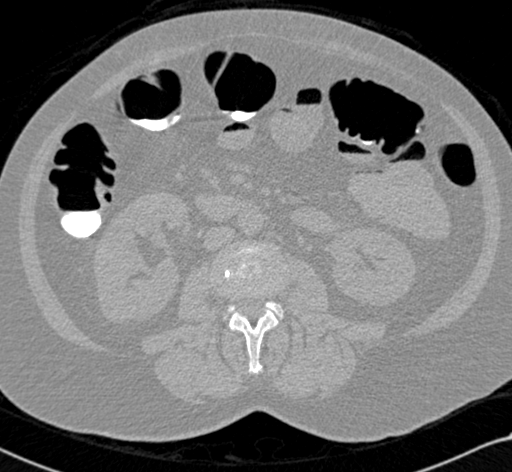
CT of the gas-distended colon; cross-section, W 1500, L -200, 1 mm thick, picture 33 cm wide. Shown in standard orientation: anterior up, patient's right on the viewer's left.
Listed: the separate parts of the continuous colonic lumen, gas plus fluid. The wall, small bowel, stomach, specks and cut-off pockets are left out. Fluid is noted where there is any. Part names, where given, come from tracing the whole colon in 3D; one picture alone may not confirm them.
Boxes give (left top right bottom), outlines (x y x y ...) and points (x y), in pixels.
Patient supine (face up): fluid settles along the posterior wall.
Level: about 4 cm above the top of the iliac crests. The open lumen of the colon shows in 6 places.
1. Ascending colon near the hepatic flexure, on the patient's right: outline (84 123 95 130 106 149 103 154 113 162 114 168 100 164 113 181 109 185 98 176 94 178 92 189 99 205 98 226 89 235 78 237 64 228 59 188 50 180 50 174 53 170 64 171 70 167 68 163 56 163 55 156 59 150 68 147 62 141 65 134); 2.4 cm wide; 20% of it is fluid, tagged bright, near 1050 HU, up to 20 mm deep, fluid at (63 208 98 237).
2. Transverse colon near the hepatic flexure, on the patient's right: (122 70 180 129); 2.6 cm wide; about 20% fluid, tagged (1390 HU), up to 12 mm deep, fluid at (131 112 178 129).
3. Transverse colon, on the patient's right: (205 52 224 81); 0.9 cm wide.
4. Transverse colon, near the midline: (215 53 275 111); 3.2 cm wide; gas, with bright residue at its wall.
5. Transverse colon, on the patient's left: outline (354 79 385 87 421 109 422 116 415 124 414 134 394 151 386 153 382 150 385 144 382 136 377 142 374 138 361 138 360 132 350 135 347 126 340 129 330 90 338 82 344 81 348 86); 3.4 cm wide.
6. Descending colon, on the patient's left: (442 144 474 185); 1.9 cm wide.